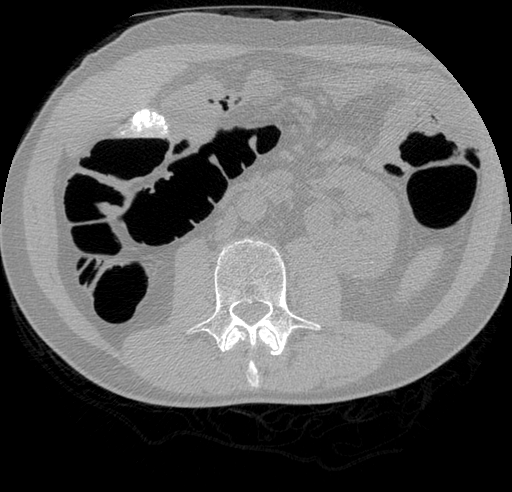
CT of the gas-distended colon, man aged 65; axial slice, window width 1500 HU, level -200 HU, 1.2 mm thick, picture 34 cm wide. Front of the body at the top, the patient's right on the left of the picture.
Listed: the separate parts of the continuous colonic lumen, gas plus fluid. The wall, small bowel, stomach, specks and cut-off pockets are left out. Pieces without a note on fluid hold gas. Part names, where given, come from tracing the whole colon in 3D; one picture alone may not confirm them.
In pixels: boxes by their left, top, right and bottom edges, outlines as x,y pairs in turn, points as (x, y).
The fluid lies against the front wall of the bowel, so the patient is prone (lying on the front).
Height: about 5 cm above the iliac crests. The open lumen of the colon shows in 8 places.
1. Cecum-ascending junction, on the patient's right: outline (75,175,88,176,99,184,112,188,122,197,121,205,107,200,95,201,93,204,98,212,104,216,79,221,70,220,66,213,65,195,70,183,69,180); 2.1 cm wide.
2. Ascending colon, on the patient's right: (l=72, t=223, r=120, b=254); 2.0 cm wide.
3. Cecum near the ascending colon, on the patient's right: outline (146,108,160,111,167,125,167,130,158,139,167,143,167,149,162,160,149,172,127,179,80,163,91,156,97,143,123,140,125,138,120,135,120,128); 3.0 cm wide; about 30% fluid, tagged (460 HU), up to 21 mm deep, fluid at (l=119, t=108, r=167, b=139).
4. Ascending colon near the right colic (hepatic) flexure, on the patient's right: (l=80, t=260, r=96, b=283); 0.6 cm wide.
5. Ascending colon, on the patient's right: (l=94, t=264, r=146, b=322); 2.9 cm wide.
6. Transverse colon, on the patient's right: outline (236,129,255,131,247,139,255,157,246,166,241,160,242,170,232,178,217,156,209,154,208,161,226,181,216,202,206,196,212,205,209,213,198,222,189,218,193,227,180,236,174,235,169,242,155,245,135,240,123,216,137,194,146,189,153,194,156,182,168,181,174,175,168,170,171,164,197,154,219,133); 3.3 cm wide.
7. Transverse colon, near the midline: (l=257, t=126, r=279, b=153); 1.3 cm wide.
8. Descending colon, on the patient's left: (l=407, t=165, r=475, b=227); 3.8 cm wide.